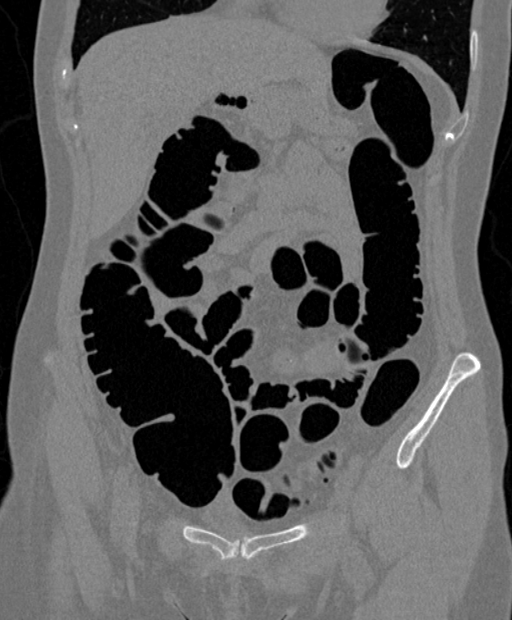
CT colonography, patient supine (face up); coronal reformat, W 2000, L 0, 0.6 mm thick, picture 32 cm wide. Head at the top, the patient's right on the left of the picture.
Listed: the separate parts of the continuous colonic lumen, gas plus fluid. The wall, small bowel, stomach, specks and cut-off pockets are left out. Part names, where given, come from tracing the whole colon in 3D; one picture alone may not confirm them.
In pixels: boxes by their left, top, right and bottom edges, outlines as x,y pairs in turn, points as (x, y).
12 separate pieces of colon lumen.
Stretch from the ascending colon to the cecum, on the patient's right, at outline (113,263,128,266,139,279,126,295,145,288,153,310,152,318,143,320,147,326,161,325,165,338,201,357,220,380,234,460,229,476,216,474,220,488,204,505,180,500,157,470,144,472,137,458,136,432,176,416,169,411,130,426,121,417,122,407,109,404,110,392,97,383,113,370,94,373,88,362,98,350,86,349,85,339,95,333,82,329,82,316,94,312,81,308,86,277,94,266,108,269): 4.9 cm wide, gas only. Ascending colon, on the patient's right, at (l=111, t=241, r=134, b=260): 0.9 cm wide, filled with gas. Ascending colon, on the patient's right, at (l=139, t=216, r=153, b=233): 0.5 cm wide, gas-filled, no fluid. Ascending colon, on the patient's right, at (l=140, t=202, r=166, b=228): 0.6 cm wide, gas only. Transverse colon, on the patient's right, at outline (181,224,211,234,212,241,206,250,181,265,185,270,196,266,201,274,199,289,190,295,169,296,156,286,146,271,144,254,155,240): 2.4 cm wide, filled with gas. Hepatic flexure running into the ascending colon, on the patient's right, at outline (197,117,219,123,232,140,255,151,258,162,254,167,231,171,226,168,230,155,219,150,214,159,219,171,210,172,216,181,207,187,210,198,172,218,150,198,150,184,165,141,173,135,181,140,179,129,194,129,193,120): 3.4 cm wide, gas-filled, no fluid. Sigmoid colon, near the midline, at outline (242,479,256,480,263,487,263,493,257,509,258,514,264,515,266,513,274,494,282,494,288,498,285,513,280,517,276,517,275,515,270,518,259,519,250,517,236,504,233,497,233,489): 1.8 cm wide, filled with gas. Sigmoid colon, near the midline, at (l=240, t=415, r=287, b=470): 2.4 cm wide, gas only. Sigmoid colon, on the patient's left, at (l=300, t=404, r=338, b=441): 2.0 cm wide, gas only. Descending colon running into the splenic flexure, on the patient's left, at outline (350,49,397,61,396,66,418,83,429,105,432,135,431,150,423,163,405,163,395,143,377,122,371,104,377,77,361,86,364,95,357,107,347,108,337,99,332,61): 3.4 cm wide, gas only. Transverse colon, on the patient's left, at (l=349, t=138, r=422, b=359): 3.2 cm wide, gas only. Sigmoid colon near the descending colon, on the patient's left, at outline (393,360,410,361,417,369,418,381,405,401,392,412,390,417,381,423,370,424,363,418,362,407,379,369,383,364): 2.5 cm wide, gas-filled, no fluid.